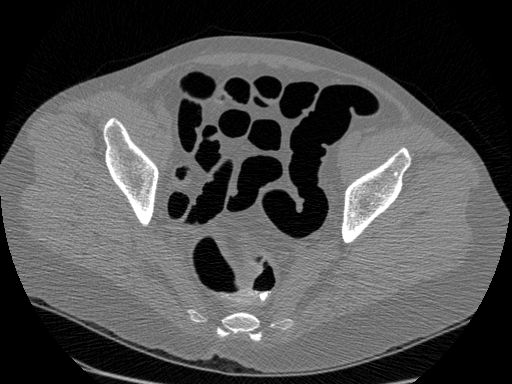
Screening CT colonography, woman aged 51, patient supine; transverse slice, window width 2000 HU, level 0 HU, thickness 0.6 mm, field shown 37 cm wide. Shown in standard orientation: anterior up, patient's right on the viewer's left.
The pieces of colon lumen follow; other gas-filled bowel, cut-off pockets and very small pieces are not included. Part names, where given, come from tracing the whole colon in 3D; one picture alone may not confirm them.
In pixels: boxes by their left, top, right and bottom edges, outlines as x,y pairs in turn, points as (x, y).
Level: about 9 cm below the iliac crests. 4 separate pieces of colon lumen.
1. Cecum, on the patient's right: (l=181, t=72, r=214, b=97); 1.7 cm wide; filled with gas.
2. Rectosigmoid region: outline (205,238,213,240,220,255,231,269,233,275,231,281,235,290,229,296,221,297,217,295,214,293,215,290,213,288,204,284,200,279,193,257,198,243); 2.2 cm wide; fluid fills about 5%, contrast-tagged, about 200 HU, up to 5 mm deep, fluid at (l=214, t=291, r=232, b=297).
3. Rectosigmoid region, near the midline: outline (265,266,269,266,271,268,274,282,270,288,270,294,266,298,261,299,254,294,253,291,256,290,256,288,254,287,255,280,266,269); 1.3 cm wide; 30% of it is fluid, tagged (770 HU), up to 9 mm deep, fluid at (l=253, t=288, r=271, b=299).
4. Sigmoid colon, on the patient's left: outline (335,85,365,89,375,98,377,108,372,113,359,114,351,105,346,130,330,144,320,144,325,152,319,157,316,186,325,196,327,212,316,229,303,236,292,236,271,220,263,199,268,192,280,190,294,202,297,213,303,211,305,199,289,170,294,153,291,135,315,110,322,90); 2.7 cm wide; no fluid.